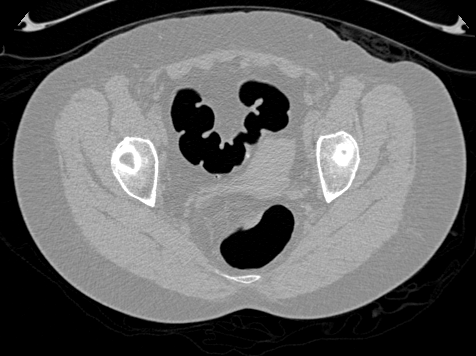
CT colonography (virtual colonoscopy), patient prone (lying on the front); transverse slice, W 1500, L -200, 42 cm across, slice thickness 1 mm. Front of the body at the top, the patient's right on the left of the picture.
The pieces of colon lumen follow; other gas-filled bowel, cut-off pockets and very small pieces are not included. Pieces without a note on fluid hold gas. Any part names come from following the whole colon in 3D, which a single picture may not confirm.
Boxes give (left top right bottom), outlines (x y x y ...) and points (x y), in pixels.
The slice lies about 11 cm below the iliac crests. 2 separate pieces of colon lumen.
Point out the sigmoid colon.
Across the midline, outline (247 82 267 84 283 94 288 102 286 124 275 131 261 127 256 141 243 141 242 160 227 172 210 172 203 166 203 159 192 163 179 145 186 131 176 130 171 115 177 93 192 90 200 98 194 106 210 108 212 126 200 136 205 139 215 132 220 140 218 148 222 150 225 143 232 146 240 133 248 133 244 123 249 113 260 114 257 107 264 101 261 96 250 105 240 99 240 89), 2.4 cm wide.
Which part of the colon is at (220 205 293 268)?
Upper rectum or lowest sigmoid colon, 3.4 cm wide.